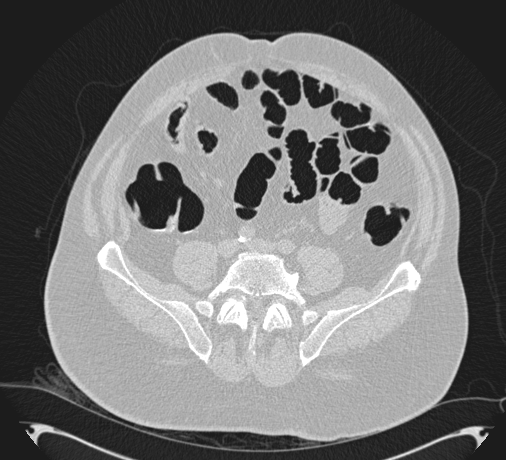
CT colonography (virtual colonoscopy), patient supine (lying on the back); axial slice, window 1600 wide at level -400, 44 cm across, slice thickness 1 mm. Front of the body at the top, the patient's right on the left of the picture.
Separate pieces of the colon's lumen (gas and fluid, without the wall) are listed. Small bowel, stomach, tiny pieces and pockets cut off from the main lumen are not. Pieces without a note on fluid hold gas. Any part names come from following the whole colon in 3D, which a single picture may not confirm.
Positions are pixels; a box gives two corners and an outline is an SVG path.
The slice lies about 3 cm below the iliac crests. 4 separate pieces of colon lumen.
| Part | Side | Place | Width | Content |
| --- | --- | --- | --- | --- |
| ascending colon | on the patient's right | outline M160 163L173 165L182 183L202 205L201 219L190 229H179L180 195L174 213L167 216L164 227L160 228L143 224L137 201L133 197L131 206L127 200L126 192L137 179L142 166L152 165L154 178L163 180Z | 3.3 cm | gas, with bright residue at its wall |
| sigmoid colon | near the midline | outline M260 153L271 161L275 168L271 176L264 179L266 187L259 203L250 208L255 211L254 215L249 218H243L237 214L236 209H242L246 206L234 198L237 181L251 158Z | 2.5 cm | gas |
| sigmoid colon | near the midline | x1=269 y1=148 x2=280 y2=159 | 0.7 cm | gas |
| sigmoid-descending junction | on the patient's left | outline M377 206L382 207L386 215H389L392 212V208L406 209L408 211L406 219L401 213L399 214L400 228L389 241L381 245L375 244L372 241L373 237L365 230L367 213L370 209Z | 2.4 cm | gas |